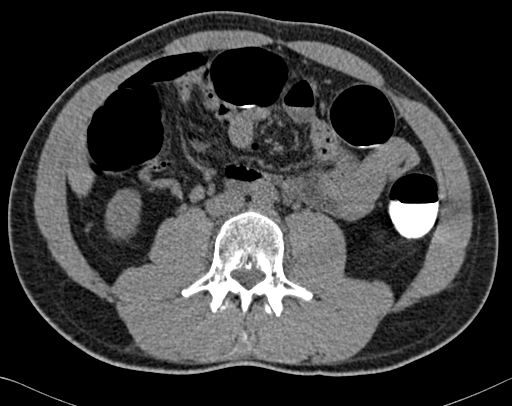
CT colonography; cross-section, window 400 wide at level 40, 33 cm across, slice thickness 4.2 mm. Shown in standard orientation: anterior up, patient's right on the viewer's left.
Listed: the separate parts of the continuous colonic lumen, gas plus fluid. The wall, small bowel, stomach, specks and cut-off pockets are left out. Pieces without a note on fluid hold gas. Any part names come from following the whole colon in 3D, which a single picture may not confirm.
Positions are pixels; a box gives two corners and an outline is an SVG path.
The fluid lies against the back wall of the bowel, so the patient is supine (face up).
Height: about 4 cm above the top of the iliac crests. Colon lumen: 4 pieces.
1. Ascending colon, on the patient's right: x1=89 y1=90 x2=160 y2=168; 3.1 cm wide.
2. Transverse colon, near the midline: x1=215 y1=48 x2=283 y2=104; 3.4 cm wide.
3. Transverse colon, on the patient's left: x1=332 y1=86 x2=392 y2=144; 3.6 cm wide.
4. Descending colon, on the patient's left: x1=392 y1=176 x2=437 y2=236; 2.4 cm wide; fluid fills about 55%, tagged bright, near 1100 HU, up to 24 mm deep, fluid at x1=399 y1=200 x2=437 y2=236.